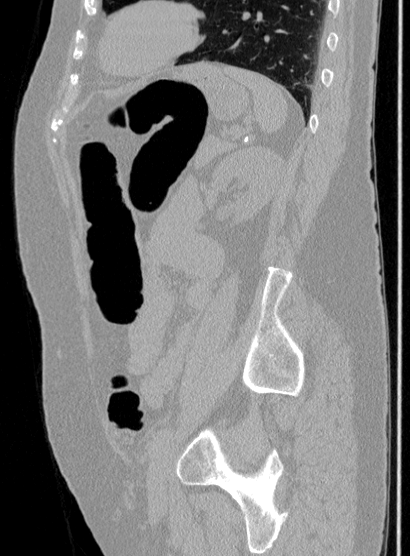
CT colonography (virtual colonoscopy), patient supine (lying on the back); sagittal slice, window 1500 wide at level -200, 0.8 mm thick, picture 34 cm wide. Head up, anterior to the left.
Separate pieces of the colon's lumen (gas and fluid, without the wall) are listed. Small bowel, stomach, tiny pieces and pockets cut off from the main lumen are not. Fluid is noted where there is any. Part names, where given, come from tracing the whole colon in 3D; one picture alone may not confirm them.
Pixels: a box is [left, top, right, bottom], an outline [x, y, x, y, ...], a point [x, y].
The plane lies 7 cm left of the midline. 5 separate pieces of colon lumen.
1. Transverse colon: outline [93, 142, 102, 143, 115, 160, 115, 183, 134, 225, 142, 302, 127, 323, 113, 322, 105, 316, 92, 286, 94, 260, 87, 242, 92, 222, 84, 206, 80, 163, 83, 146]; 4.1 cm wide.
2. Sigmoid colon: [108, 391, 142, 429]; 2.3 cm wide.
3. Transverse colon near the splenic flexure: [110, 109, 124, 126]; 0.9 cm wide.
4. Sigmoid colon: [112, 377, 125, 387]; 0.8 cm wide.
5. Descending colon running into the splenic flexure: outline [159, 80, 196, 88, 205, 100, 207, 115, 192, 155, 167, 187, 160, 204, 147, 211, 137, 208, 131, 200, 133, 163, 143, 145, 174, 117, 165, 114, 146, 132, 136, 133, 131, 129, 126, 104]; 3.8 cm wide.